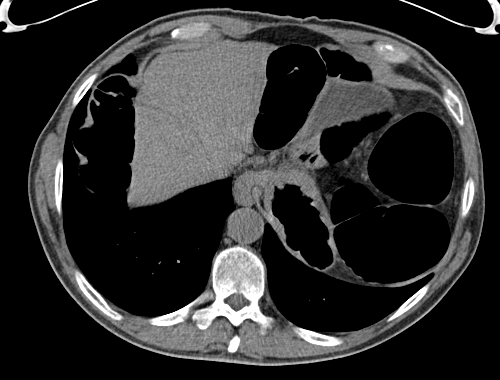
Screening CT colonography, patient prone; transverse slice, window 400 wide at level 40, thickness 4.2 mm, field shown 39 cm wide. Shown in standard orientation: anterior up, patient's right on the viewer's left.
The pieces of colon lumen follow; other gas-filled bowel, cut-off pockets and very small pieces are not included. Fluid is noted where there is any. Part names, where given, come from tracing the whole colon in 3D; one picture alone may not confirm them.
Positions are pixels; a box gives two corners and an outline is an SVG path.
The slice lies about 20 cm above the iliac crests. Colon lumen: 5 pieces.
1. Colon, on the patient's right: outline M96 91L130 101L117 106L118 111L132 108L130 160H117L129 168V180L123 189L124 203L106 200L88 184L84 169L91 165L90 156L75 144L79 134L96 127L91 104L100 108L103 103L96 97Z; 3.1 cm wide.
2. Colon, on the patient's right: x1=99 y1=77 x2=125 y2=90; 0.9 cm wide.
3. Colon, on the patient's left: outline M348 186H358L362 188L374 198L375 203L370 207L337 221L333 216L335 198L340 190Z; 2.2 cm wide.
4. Colon, on the patient's left: x1=335 y1=206 x2=448 y2=281; 5.0 cm wide.
5. Colon, on the patient's left: x1=369 y1=114 x2=451 y2=202; 6.0 cm wide.